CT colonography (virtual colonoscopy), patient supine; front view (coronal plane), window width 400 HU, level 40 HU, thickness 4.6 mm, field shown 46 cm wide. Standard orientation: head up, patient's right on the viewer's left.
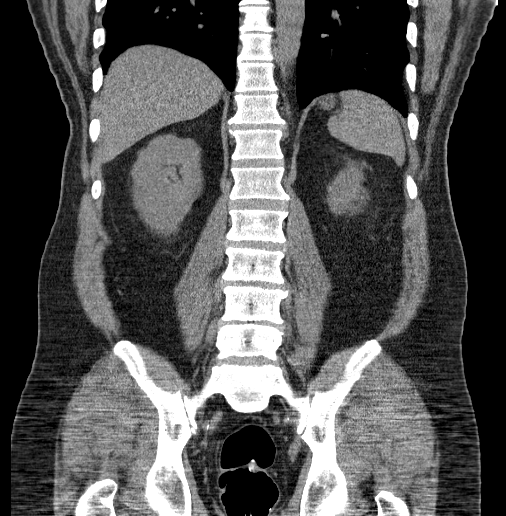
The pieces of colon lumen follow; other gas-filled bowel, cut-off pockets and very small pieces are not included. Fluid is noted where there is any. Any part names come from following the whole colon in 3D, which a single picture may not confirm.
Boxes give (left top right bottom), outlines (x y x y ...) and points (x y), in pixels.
3 separate pieces of colon lumen.
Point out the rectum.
Near the midline, (220 470 248 515), 1.8 cm wide; near the midline, (222 427 273 467), 2.7 cm wide; near the midline, (253 472 277 515), 2.1 cm wide.